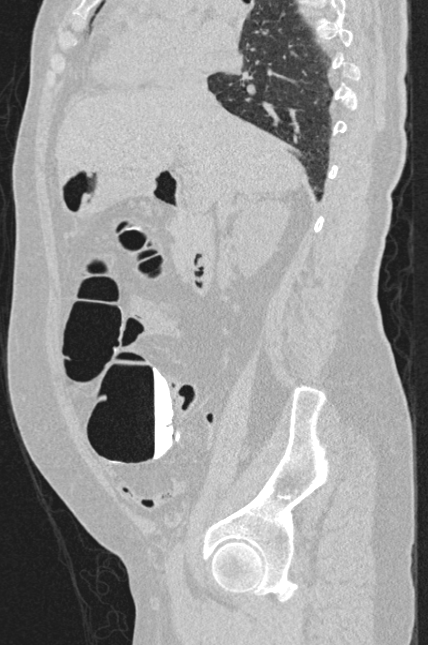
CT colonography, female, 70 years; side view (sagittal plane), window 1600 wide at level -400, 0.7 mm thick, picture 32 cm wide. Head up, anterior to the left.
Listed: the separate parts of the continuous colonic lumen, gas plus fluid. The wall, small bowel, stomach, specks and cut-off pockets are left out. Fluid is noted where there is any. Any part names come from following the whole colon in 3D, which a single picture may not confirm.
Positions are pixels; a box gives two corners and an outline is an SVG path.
Position: supine (face up), as the fluid layers on the posterior side.
The plane lies 4 cm right of the midline. The open lumen of the colon shows in 7 places.
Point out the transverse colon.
x1=63 y1=302 x2=122 y2=380, 3.9 cm wide; x1=78 y1=276 x2=117 y2=300, 1.7 cm wide; x1=88 y1=263 x2=105 y2=272, 0.7 cm wide.
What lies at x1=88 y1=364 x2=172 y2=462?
Cecum, 5.5 cm wide, 20% of it is fluid, contrast-tagged, about 1220 HU, up to 16 mm deep, fluid at x1=151 y1=368 x2=172 y2=459.
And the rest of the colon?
Cecum near the ascending colon, x1=117 y1=353 x2=143 y2=359, 0.4 cm wide.
Right colic (hepatic) flexure running into the ascending colon, x1=119 y1=230 x2=144 y2=249, 1.4 cm wide, gas, with bright residue at its wall.
Ascending colon near the right colic (hepatic) flexure, outline M157 256H160L161 258L160 263L155 269L158 270V272L151 275L149 271L145 272L140 269L139 267L144 261Z, 0.9 cm wide.